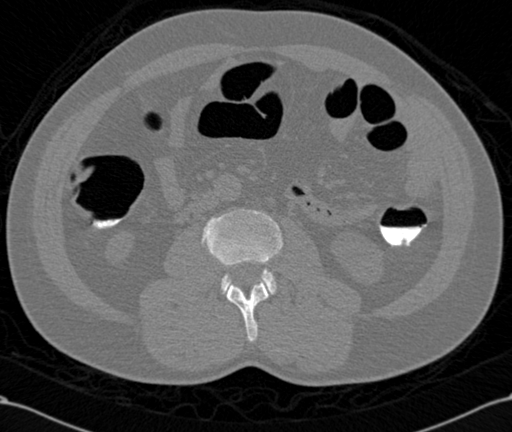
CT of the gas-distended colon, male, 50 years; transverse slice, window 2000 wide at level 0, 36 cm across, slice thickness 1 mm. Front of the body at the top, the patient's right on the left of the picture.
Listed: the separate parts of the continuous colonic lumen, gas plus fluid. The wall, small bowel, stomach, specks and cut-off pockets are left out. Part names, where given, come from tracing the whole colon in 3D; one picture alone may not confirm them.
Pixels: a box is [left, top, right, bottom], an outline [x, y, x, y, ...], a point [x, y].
Patient supine (lying on the back): fluid settles along the posterior wall.
Level: about 5 cm above the top of the iliac crests. The open lumen of the colon shows in 3 places.
Ascending colon, on the patient's right, at [77, 156, 143, 227]: 3.4 cm wide, about 5% fluid, tagged (820 HU), up to 8 mm deep, fluid at [95, 217, 120, 227]. Cecum, on the patient's right, at [147, 114, 159, 128]: 0.7 cm wide, filled with gas. Descending colon, on the patient's left, at [380, 208, 425, 245]: 2.3 cm wide, 50% of it is fluid, tagged bright, near 1220 HU, up to 15 mm deep, fluid at [380, 224, 422, 245].